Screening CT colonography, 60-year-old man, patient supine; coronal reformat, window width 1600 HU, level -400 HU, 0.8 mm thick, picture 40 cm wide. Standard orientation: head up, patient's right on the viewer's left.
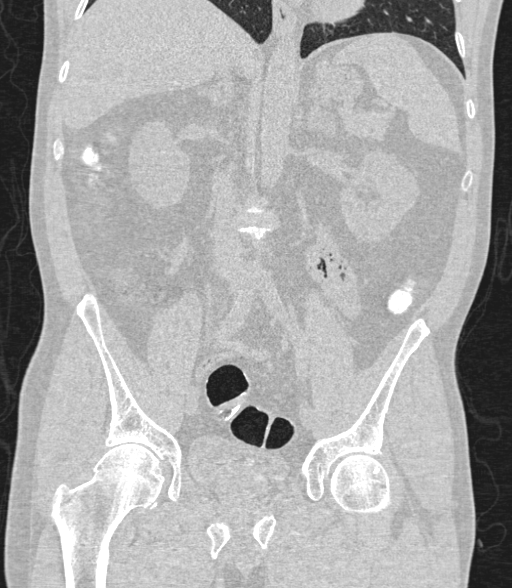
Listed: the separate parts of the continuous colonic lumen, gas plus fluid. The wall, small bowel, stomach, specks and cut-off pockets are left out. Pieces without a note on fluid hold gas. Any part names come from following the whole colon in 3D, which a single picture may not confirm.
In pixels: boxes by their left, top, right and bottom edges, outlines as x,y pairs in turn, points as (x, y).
5 separate pieces of colon lumen.
1. Ascending colon, on the patient's right: (l=82, t=148, r=98, b=166); 1.2 cm wide; filled with fluid, tagged bright, near 630 HU.
2. Sigmoid colon, on the patient's right: (l=207, t=366, r=247, b=405); 2.5 cm wide; gas, with bright residue at its wall.
3. Sigmoid colon, near the midline: (l=231, t=407, r=267, b=446); 2.4 cm wide; gas, with bright residue at its wall.
4. Sigmoid colon, near the midline: (l=266, t=418, r=292, b=448); 1.6 cm wide.
5. Sigmoid-descending junction, on the patient's left: (l=389, t=288, r=411, b=312); 1.5 cm wide; fluid-filled, almost no gas, tagged bright, near 830 HU.